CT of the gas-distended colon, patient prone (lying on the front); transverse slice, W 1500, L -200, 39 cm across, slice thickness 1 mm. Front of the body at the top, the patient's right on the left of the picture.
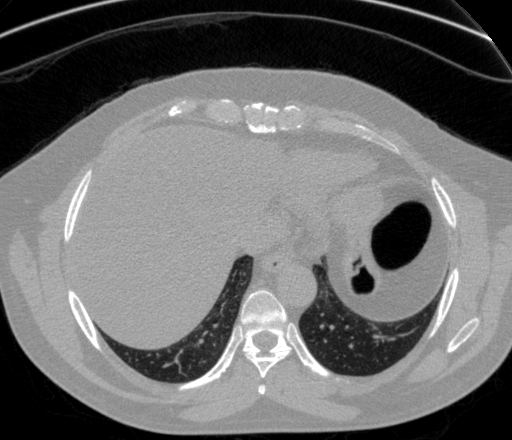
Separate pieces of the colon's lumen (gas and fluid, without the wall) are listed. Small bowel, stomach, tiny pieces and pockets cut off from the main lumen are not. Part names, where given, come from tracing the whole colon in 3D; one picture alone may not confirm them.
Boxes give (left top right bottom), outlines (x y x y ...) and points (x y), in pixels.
The slice lies about 25 cm above the iliac crests. The open lumen of the colon shows in one place.
Colonic loop, on the patient's left, at (372 202 430 268): 3.6 cm wide, gas only.